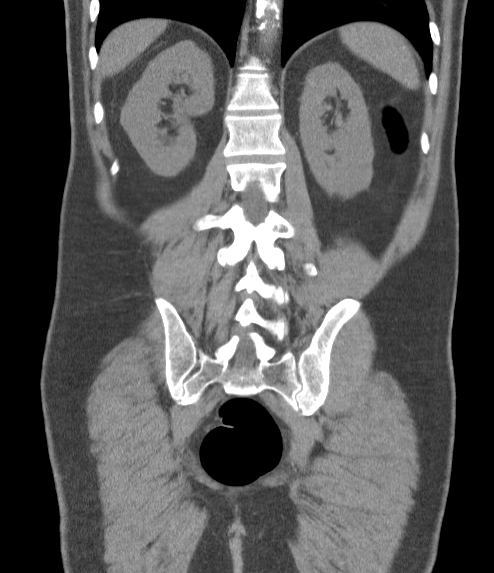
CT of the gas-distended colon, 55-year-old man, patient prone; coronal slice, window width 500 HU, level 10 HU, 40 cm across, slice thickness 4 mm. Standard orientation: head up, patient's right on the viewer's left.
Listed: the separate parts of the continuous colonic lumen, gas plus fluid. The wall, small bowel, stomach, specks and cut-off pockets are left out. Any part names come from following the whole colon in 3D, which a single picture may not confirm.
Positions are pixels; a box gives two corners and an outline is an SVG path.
2 separate pieces of colon lumen.
| Part | Side | Place | Width | Content |
| --- | --- | --- | --- | --- |
| rectum near the sigmoid colon | near the midline | x1=201 y1=400 x2=280 y2=483 | 4.3 cm | gas only |
| descending colon running into the splenic flexure | on the patient's left | outline M391 115L395 116L397 119V123L402 131V143L399 146L396 145V142L393 139L392 135L393 129L387 122L388 117Z | 0.8 cm | gas-filled, no fluid |